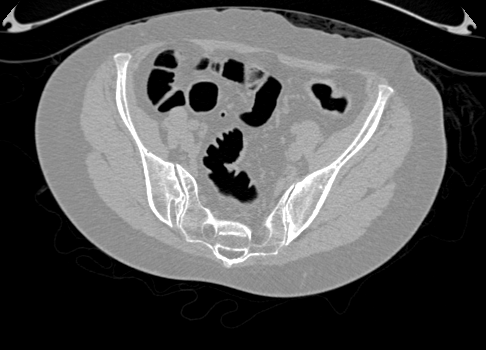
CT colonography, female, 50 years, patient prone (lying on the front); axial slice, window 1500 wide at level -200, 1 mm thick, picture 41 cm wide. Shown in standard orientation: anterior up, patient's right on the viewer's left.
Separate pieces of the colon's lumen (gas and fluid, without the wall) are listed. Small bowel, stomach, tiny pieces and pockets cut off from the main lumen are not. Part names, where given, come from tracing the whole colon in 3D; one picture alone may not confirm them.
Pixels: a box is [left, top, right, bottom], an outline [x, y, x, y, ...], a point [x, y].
The slice lies about 7 cm below the top of the iliac crests. Colon lumen: 2 pieces.
1. Colon, near the midline: outline [235, 129, 241, 133, 241, 148, 234, 160, 225, 161, 222, 164, 228, 173, 234, 171, 234, 177, 241, 172, 246, 174, 249, 180, 247, 188, 253, 186, 255, 192, 251, 199, 246, 200, 241, 200, 231, 193, 220, 190, 209, 175, 213, 171, 204, 164, 203, 160, 209, 155, 207, 150, 210, 145, 216, 149, 219, 148, 217, 138, 223, 141, 223, 134, 228, 135]; 1.7 cm wide; gas only.
2. Colon, on the patient's left: outline [316, 84, 322, 84, 329, 87, 330, 98, 344, 99, 345, 104, 343, 110, 340, 111, 337, 109, 329, 109, 323, 107, 321, 100, 316, 96, 312, 89, 313, 85]; 1.2 cm wide; no fluid.
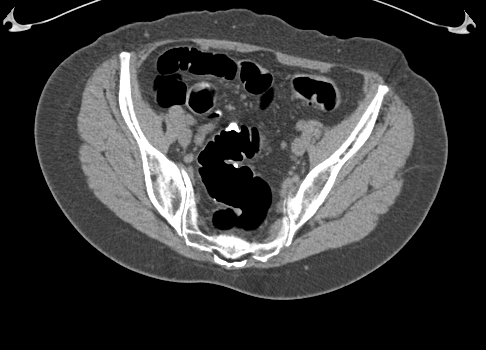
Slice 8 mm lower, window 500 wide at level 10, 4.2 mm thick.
3 separate pieces of colon lumen.
1. Colon, near the midline: outline [242, 127, 247, 130, 252, 153, 247, 155, 240, 150, 240, 159, 224, 157, 222, 162, 237, 170, 246, 167, 252, 179, 258, 178, 268, 187, 269, 200, 262, 216, 250, 226, 239, 220, 243, 214, 240, 206, 218, 200, 210, 193, 200, 172, 204, 165, 199, 161, 208, 144, 216, 142, 216, 136, 232, 131, 239, 134]; 3.0 cm wide; gas-filled; some tagged residue lies along the wall.
2. Colon, near the midline: [214, 210, 234, 226]; 1.3 cm wide; no fluid.
3. Colon, on the patient's left: outline [299, 78, 306, 78, 310, 81, 330, 85, 333, 91, 330, 105, 327, 106, 327, 102, 324, 100, 319, 101, 319, 93, 317, 91, 310, 93, 308, 96, 300, 92, 295, 84, 296, 79]; 1.3 cm wide; filled with gas.
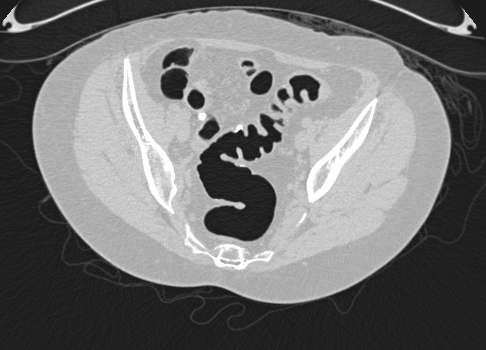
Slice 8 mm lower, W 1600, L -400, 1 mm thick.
The open lumen of the colon shows in 3 places.
1. Colon, across the midline: outline [261, 115, 271, 119, 280, 133, 280, 139, 271, 143, 270, 150, 267, 152, 260, 145, 260, 155, 246, 159, 236, 146, 237, 157, 222, 152, 219, 158, 247, 168, 251, 175, 267, 181, 275, 196, 272, 218, 264, 232, 251, 240, 215, 233, 205, 224, 209, 211, 222, 206, 241, 210, 246, 204, 208, 193, 197, 169, 202, 163, 200, 156, 229, 132, 235, 134, 240, 130, 247, 137, 249, 125, 258, 135, 267, 136]; 3.0 cm wide; gas, with bright residue at its wall.
2. Colon, on the patient's left: [278, 89, 288, 99]; 0.7 cm wide; no fluid.
3. Colon, on the patient's left: outline [296, 76, 309, 76, 318, 83, 317, 93, 314, 99, 310, 99, 309, 92, 306, 88, 302, 88, 298, 92, 301, 101, 298, 101, 294, 97, 294, 90, 290, 83, 290, 80]; 1.2 cm wide; gas only.